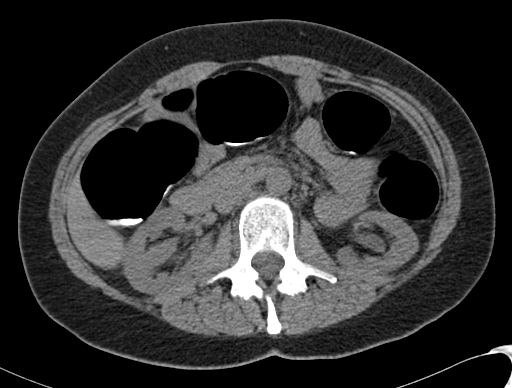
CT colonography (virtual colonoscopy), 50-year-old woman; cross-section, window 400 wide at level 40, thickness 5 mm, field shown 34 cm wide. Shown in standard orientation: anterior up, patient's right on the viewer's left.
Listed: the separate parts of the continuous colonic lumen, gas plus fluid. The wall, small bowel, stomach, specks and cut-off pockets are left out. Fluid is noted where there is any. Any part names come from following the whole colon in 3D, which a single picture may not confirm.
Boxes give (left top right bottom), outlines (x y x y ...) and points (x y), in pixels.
Patient supine (face up): fluid settles along the posterior wall.
Level: about 9 cm above the top of the iliac crests. Colon lumen: 4 pieces.
1. Hepatic flexure running into the cecum-ascending junction, on the patient's right: (82 124 194 224); 5.5 cm wide; under 5% fluid, tagged bright, near 300 HU, up to 6 mm deep, fluid at (105 216 142 224).
2. Transverse colon, near the midline: (198 72 286 141); 4.4 cm wide; gas, with bright residue at its wall.
3. Transverse colon near the splenic flexure, on the patient's left: (323 93 388 150); 3.6 cm wide.
4. Descending colon near the splenic flexure, on the patient's left: (381 163 437 217); 3.1 cm wide.